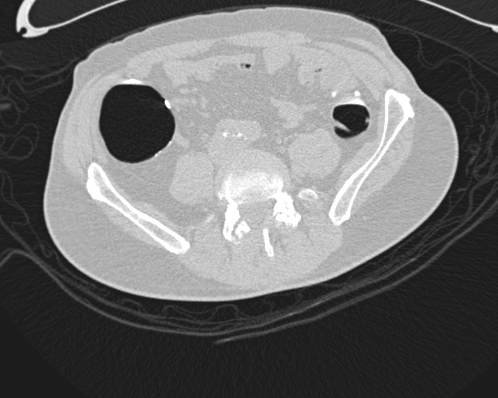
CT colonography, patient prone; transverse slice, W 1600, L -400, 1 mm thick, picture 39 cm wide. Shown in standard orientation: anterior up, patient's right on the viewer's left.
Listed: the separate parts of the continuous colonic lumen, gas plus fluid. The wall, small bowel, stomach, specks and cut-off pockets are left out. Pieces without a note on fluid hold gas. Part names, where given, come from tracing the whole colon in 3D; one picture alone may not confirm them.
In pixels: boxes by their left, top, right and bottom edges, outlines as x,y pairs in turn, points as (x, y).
Height: about 3 cm below the top of the iliac crests. 2 separate pieces of colon lumen.
Cecum, on the patient's right, at (l=100, t=79, r=174, b=162): 5.4 cm wide, a little fluid, contrast-tagged, about 470 HU, up to 5 mm deep, fluid at (l=119, t=79, r=143, b=85). Sigmoid-descending junction, on the patient's left, at (l=333, t=100, r=368, b=136): 2.1 cm wide, 10% of it is fluid, tagged (460 HU), up to 5 mm deep, fluid at (l=344, t=100, r=363, b=105).